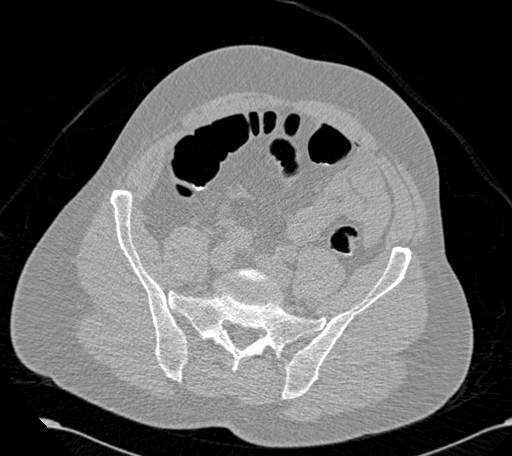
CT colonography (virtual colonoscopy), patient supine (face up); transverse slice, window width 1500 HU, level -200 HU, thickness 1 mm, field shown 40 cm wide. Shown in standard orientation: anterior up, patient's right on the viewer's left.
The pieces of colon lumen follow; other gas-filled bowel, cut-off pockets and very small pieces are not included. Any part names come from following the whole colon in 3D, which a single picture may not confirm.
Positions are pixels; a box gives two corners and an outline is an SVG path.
The slice lies about 5 cm below the top of the iliac crests. Colon lumen: 8 pieces.
1. Loop of colon, on the patient's right: outline M241 114L248 125V136L218 162V169L210 179L203 185H196L176 175L172 161L175 146L180 140L193 136L197 129L215 121Z; 3.5 cm wide; gas, with bright residue at its wall.
2. Loop of colon, on the patient's right: x1=177 y1=185 x2=190 y2=195; 0.6 cm wide; no fluid.
3. Loop of colon, near the midline: x1=249 y1=112 x2=258 y2=134; 0.6 cm wide; gas-filled, no fluid.
4. Loop of colon, near the midline: x1=264 y1=112 x2=275 y2=133; 0.9 cm wide; gas only.
5. Loop of colon, near the midline: outline M275 140L286 141L292 147L294 153L293 161L296 165L293 171L287 172L285 167L281 164L282 161L278 159L274 153H272L271 146Z; 1.4 cm wide; gas only.
6. Loop of colon, on the patient's left: x1=285 y1=114 x2=299 y2=134; 1.0 cm wide; gas only.
7. Loop of colon, on the patient's left: x1=308 y1=124 x2=350 y2=163; 2.6 cm wide; gas only.
8. Loop of colon, on the patient's left: outline M344 227H350L356 233L355 235L350 234L346 231L343 233L347 239L346 247L348 251L346 252L335 248L331 241V238L334 234Z; 1.2 cm wide; gas only.